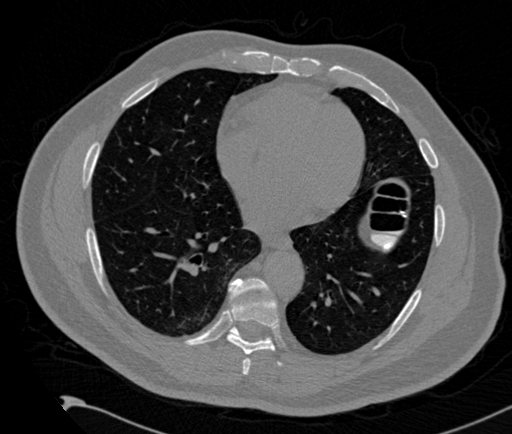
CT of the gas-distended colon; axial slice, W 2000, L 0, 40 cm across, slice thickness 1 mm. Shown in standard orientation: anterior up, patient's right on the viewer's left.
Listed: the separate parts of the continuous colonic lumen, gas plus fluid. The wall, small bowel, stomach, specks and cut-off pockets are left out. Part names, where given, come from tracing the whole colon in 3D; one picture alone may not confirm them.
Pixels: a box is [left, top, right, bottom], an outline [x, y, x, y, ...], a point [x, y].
Position: supine (face up), as the fluid layers on the back side.
Level: about 24 cm above the iliac crests. 3 separate pieces of colon lumen.
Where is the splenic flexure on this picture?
Descending colon running into the splenic flexure, on the patient's left, [371, 213, 404, 249], 2.0 cm wide, 45% of it is fluid, tagged bright, near 540 HU, up to 16 mm deep, fluid at [374, 229, 401, 249]; on the patient's left, [372, 197, 406, 211], 1.1 cm wide, filled with gas; on the patient's left, [378, 184, 404, 196], 0.9 cm wide, no fluid.